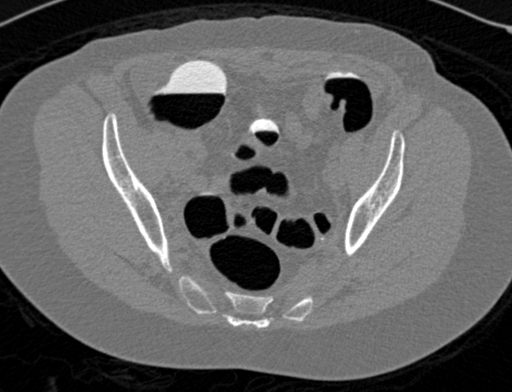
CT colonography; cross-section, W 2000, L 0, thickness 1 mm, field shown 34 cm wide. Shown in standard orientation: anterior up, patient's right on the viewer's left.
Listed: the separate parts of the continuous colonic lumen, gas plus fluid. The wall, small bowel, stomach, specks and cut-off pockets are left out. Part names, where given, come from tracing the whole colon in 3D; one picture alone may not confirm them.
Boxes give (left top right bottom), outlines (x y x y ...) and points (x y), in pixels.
The fluid lies against the front wall of the bowel, so the patient is prone.
Level: about 9 cm below the top of the iliac crests. 10 separate pieces of colon lumen.
1. Cecum, on the patient's right: (151 63 225 127); 3.9 cm wide; 50% of it is fluid, tagged bright, near 720 HU, up to 22 mm deep, fluid at (154 63 225 96).
2. Sigmoid colon, on the patient's right: (184 197 227 237); 2.5 cm wide; no fluid.
3. Upper rectum or lowest sigmoid colon, near the midline: (211 236 279 289); 3.1 cm wide; gas-filled, no fluid.
4. Sigmoid colon, near the midline: (231 167 286 193); 1.4 cm wide; no fluid.
5. Sigmoid colon, near the midline: (237 146 253 158); 0.8 cm wide; no fluid.
6. Sigmoid colon, near the midline: outline (256 208 265 208 276 214 273 224 268 233 257 225 256 216 252 215 254 209); 1.2 cm wide; gas only.
7. Sigmoid colon, near the midline: (254 119 277 144); 1.4 cm wide; fluid fills about 60%, tagged bright, near 960 HU, up to 10 mm deep, fluid at (254 119 277 133).
8. Sigmoid colon, on the patient's left: (277 219 313 247); 1.6 cm wide; no fluid.
9. Sigmoid colon, on the patient's left: (315 213 329 232); 0.7 cm wide; no fluid.
10. Sigmoid colon, on the patient's left: outline (329 73 356 74 359 77 358 80 366 86 371 101 371 112 369 120 363 126 351 131 345 129 344 117 347 111 347 100 343 97 340 98 337 107 332 108 334 95 326 91 325 87 328 82 326 76); 1.7 cm wide; about 10% fluid, contrast-tagged, about 650 HU, up to 5 mm deep, fluid at (326 73 359 80).